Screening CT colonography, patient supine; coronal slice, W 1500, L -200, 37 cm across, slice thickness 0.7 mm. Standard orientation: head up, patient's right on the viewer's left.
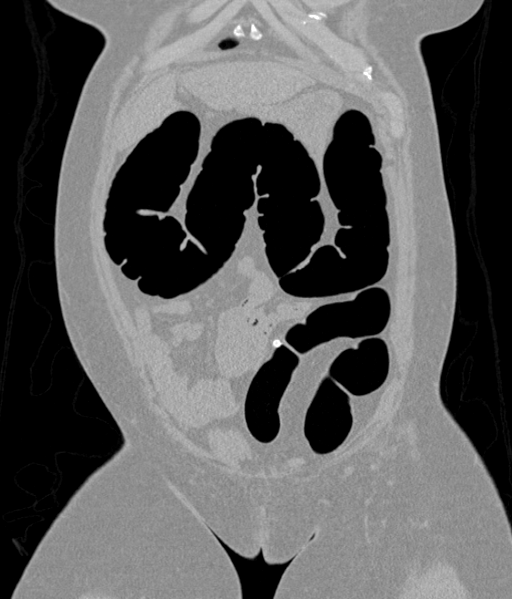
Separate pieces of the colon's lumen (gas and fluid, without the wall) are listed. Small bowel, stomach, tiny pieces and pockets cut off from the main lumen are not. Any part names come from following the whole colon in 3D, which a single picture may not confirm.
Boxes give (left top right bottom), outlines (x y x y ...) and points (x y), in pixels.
Colon lumen: 5 pieces.
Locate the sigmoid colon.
Near the midline, outline (281 345 295 355 297 363 278 401 277 432 271 440 260 441 252 434 246 421 247 394 255 375), 2.4 cm wide, gas, with bright residue at its wall; on the patient's left, outline (371 288 383 290 389 303 388 317 380 331 356 337 336 336 302 352 287 341 289 330 297 324 305 326 312 312 326 304 353 301 359 293), 2.9 cm wide, filled with gas; on the patient's left, (305 378 351 453), 3.3 cm wide, gas-filled, no fluid; sigmoid colon near the descending colon, on the patient's left, (330 339 388 394), 3.2 cm wide, gas-filled, no fluid.
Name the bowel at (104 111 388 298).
Transverse colon running into the right colic (hepatic) flexure, 4.2 cm wide, gas-filled, no fluid.